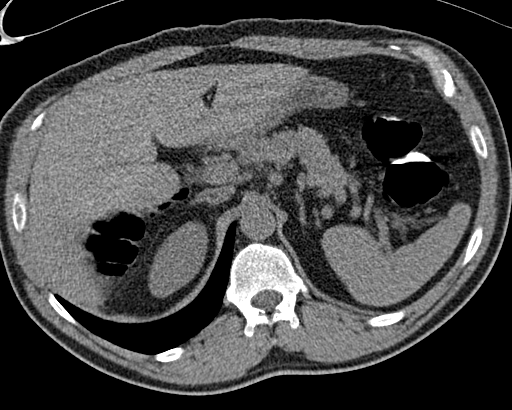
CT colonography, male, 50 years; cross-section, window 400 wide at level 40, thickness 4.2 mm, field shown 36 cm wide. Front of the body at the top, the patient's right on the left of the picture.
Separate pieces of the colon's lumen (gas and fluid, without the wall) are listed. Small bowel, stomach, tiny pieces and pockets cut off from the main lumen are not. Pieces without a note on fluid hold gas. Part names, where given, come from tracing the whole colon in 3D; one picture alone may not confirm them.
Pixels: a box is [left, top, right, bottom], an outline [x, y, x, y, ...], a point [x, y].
Patient prone: fluid settles along the front wall.
The slice lies about 16 cm above the iliac crests. The open lumen of the colon shows in 5 places.
1. Hepatic flexure, on the patient's right: [105, 265, 123, 273]; 0.6 cm wide.
2. Hepatic flexure, on the patient's right: outline [109, 237, 113, 243, 116, 244, 120, 242, 125, 242, 127, 244, 127, 247, 133, 248, 135, 250, 135, 254, 130, 261, 126, 262, 119, 260, 111, 260, 107, 258, 106, 255, 110, 251, 108, 244, 106, 243, 110, 241]; 1.2 cm wide.
3. Hepatic flexure, on the patient's right: [112, 220, 140, 238]; 1.2 cm wide.
4. Transverse colon near the left colic (splenic) flexure, on the patient's left: [370, 119, 420, 157]; 1.8 cm wide.
5. Descending colon, on the patient's left: [386, 153, 440, 204]; 2.6 cm wide; about 10% fluid, tagged (860 HU), up to 9 mm deep, fluid at [394, 153, 428, 165].